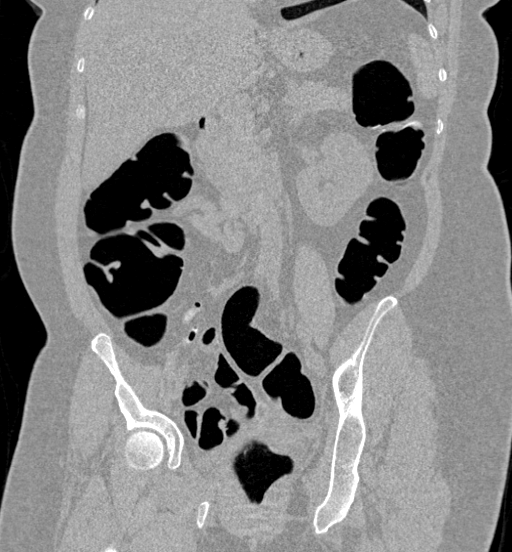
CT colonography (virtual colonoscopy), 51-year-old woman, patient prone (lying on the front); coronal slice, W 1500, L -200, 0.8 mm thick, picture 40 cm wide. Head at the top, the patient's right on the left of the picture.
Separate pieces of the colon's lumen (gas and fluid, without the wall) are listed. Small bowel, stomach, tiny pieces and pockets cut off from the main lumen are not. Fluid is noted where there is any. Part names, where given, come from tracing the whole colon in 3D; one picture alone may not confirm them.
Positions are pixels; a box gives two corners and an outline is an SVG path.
The open lumen of the colon shows in 10 places.
Transverse colon running into the hepatic flexure, on the patient's right, at outline M166 133L174 136L175 145L188 156L192 173L184 170L180 174L190 179L185 196L175 200L163 192L161 196L170 202L164 208L152 206L145 198L139 207L150 210L148 217L126 219L122 226L105 232L88 226L84 209L94 190L123 163L137 161L136 155L149 140Z: 3.6 cm wide. Cecum near the ascending colon, on the patient's right, at outline M140 230L159 245L139 239L155 257H178L182 261L181 270L172 293L161 303L119 316L105 306L87 282L84 267L88 263L98 267L111 284L114 278L109 270L119 268L121 261L115 259L104 264L91 258V250L103 239L121 235L139 238Z: 4.2 cm wide. Cecum, on the patient's right, at x1=125 y1=314 x2=165 y2=345: 2.2 cm wide. Ascending colon near the cecum, on the patient's right, at outline M158 223H170L180 228L183 237V245L180 249L168 245L154 234V232L149 228V226Z: 1.6 cm wide. Sigmoid colon, near the midline, at outline M246 287L255 289L257 293L256 307L247 325L281 346L279 353L256 375L248 374L239 367L225 345L222 332V317L228 300Z: 3.0 cm wide. Rectum, near the midline, at outline M255 444L263 445L266 448L261 449L264 453L267 451L287 457L291 463L289 471L274 479L258 502L255 499L252 500L247 494L235 466L238 456L242 454L243 457L240 458H246L248 452L255 448Z: 2.7 cm wide. Sigmoid colon, near the midline, at outline M288 353L294 354L298 359L299 372L308 380L311 387L314 403L313 410L307 417L291 415L284 409L281 396H272L263 386L266 376L282 362Z: 2.5 cm wide. Descending colon, on the patient's left, at outline M380 198L396 205L404 223V228L400 230L402 240L395 241L400 246L399 253L391 262L377 254L376 261L385 264L386 269L381 276L373 274L375 283L372 287L358 300L349 302L336 288V279H345L339 271V264L352 239L363 245L370 244L360 235V225L362 221L377 218L369 215L367 209Z: 2.7 cm wide. Descending colon near the splenic flexure, on the patient's left, at x1=353 y1=60 x2=413 y2=126: 4.2 cm wide. Descending colon, on the patient's left, at x1=376 y1=127 x2=423 y2=179: 3.1 cm wide, gas-filled; some tagged residue lies along the wall.